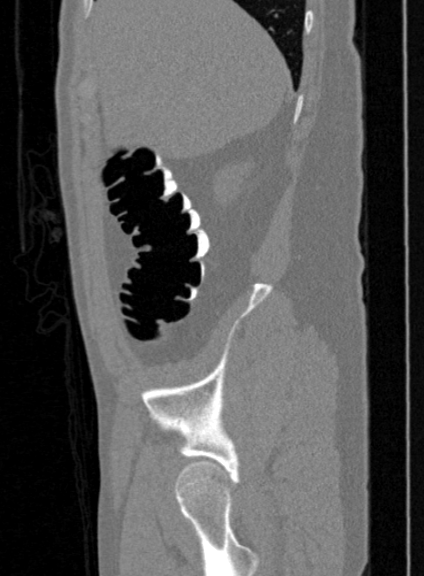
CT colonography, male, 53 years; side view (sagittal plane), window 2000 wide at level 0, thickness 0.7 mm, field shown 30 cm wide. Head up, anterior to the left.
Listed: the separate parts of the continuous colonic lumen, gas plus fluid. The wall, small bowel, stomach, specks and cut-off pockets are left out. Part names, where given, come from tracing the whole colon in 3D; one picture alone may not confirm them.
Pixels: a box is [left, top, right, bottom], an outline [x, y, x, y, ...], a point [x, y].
The fluid lies against the back wall of the bowel, so the patient is supine (lying on the back).
The plane lies 9 cm right of the midline. One piece of colon lumen.
1. Ascending colon: outline [139, 148, 160, 158, 159, 167, 142, 174, 166, 168, 176, 185, 157, 198, 166, 203, 177, 193, 186, 195, 209, 244, 201, 256, 203, 280, 183, 283, 196, 296, 173, 298, 188, 305, 187, 313, 171, 321, 158, 317, 155, 336, 146, 339, 131, 334, 125, 321, 140, 323, 123, 313, 133, 308, 120, 294, 133, 293, 123, 284, 132, 283, 129, 270, 142, 267, 139, 253, 152, 246, 134, 245, 133, 237, 141, 234, 138, 224, 124, 231, 125, 221, 118, 218, 126, 209, 110, 211, 120, 198, 110, 200, 108, 191, 125, 176, 108, 185, 103, 180, 109, 159, 120, 151, 125, 151, 122, 160, 131, 158]; 3.7 cm wide; about 10% fluid, contrast-tagged, about 990 HU, fluid at [153, 153, 160, 167], [162, 168, 176, 194], outline [181, 194, 186, 195, 188, 200, 192, 203, 192, 207, 196, 210, 200, 218, 198, 227, 206, 232, 208, 238, 209, 245, 207, 251, 201, 256, 204, 266, 204, 278, 200, 278, 199, 260, 191, 258, 197, 250, 197, 238, 195, 232, 186, 231, 189, 228, 190, 218, 187, 211, 181, 211] and [188, 289, 196, 299].